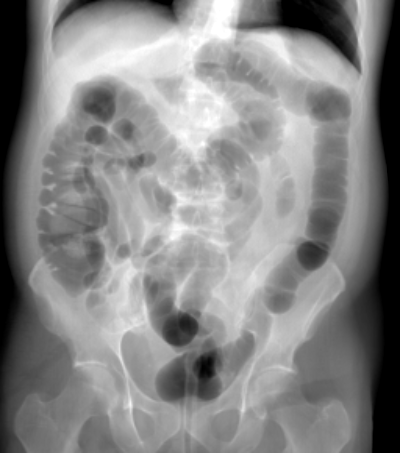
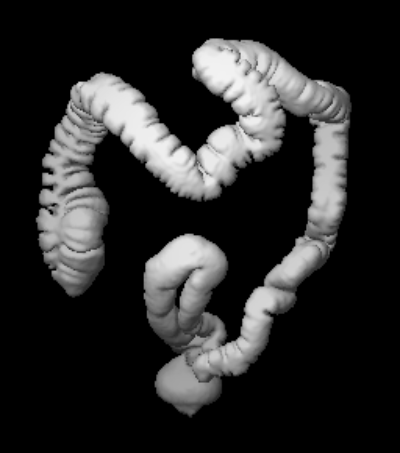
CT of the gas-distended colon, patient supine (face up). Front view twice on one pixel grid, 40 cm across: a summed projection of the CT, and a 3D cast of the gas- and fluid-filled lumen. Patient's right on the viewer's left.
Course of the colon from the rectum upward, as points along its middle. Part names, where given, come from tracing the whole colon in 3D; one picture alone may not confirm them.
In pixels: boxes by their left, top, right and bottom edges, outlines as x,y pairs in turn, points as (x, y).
Rectum: (191, 407), (170, 383), (195, 364), (196, 345).
Upper rectum or lowest sigmoid colon: (196, 345), (179, 330), (170, 324).
Sigmoid colon: (170, 324), (160, 303), (160, 279), (182, 256), (212, 265), (196, 295), (190, 320), (209, 323), (214, 356), (203, 370), (230, 361), (255, 334), (268, 301), (280, 295), (295, 269).
Sigmoid-descending junction: (295, 269), (310, 255), (315, 244), (320, 230).
Descending colon: (320, 230), (329, 212), (330, 177), (330, 140), (330, 121).
Splenic flexure: (330, 121), (329, 105), (305, 97).
Transverse colon: (305, 97), (271, 76), (237, 61), (205, 58), (227, 77), (258, 102), (263, 134), (229, 152), (204, 182), (173, 167), (146, 138), (122, 107).
Hepatic flexure: (122, 107), (97, 92), (94, 107).
Ascending colon: (94, 107), (81, 134), (65, 167), (68, 186).
Cecum-ascending junction: (68, 186), (72, 222).
Cecum: (72, 222), (75, 258), (76, 267).
Length along the centre, lowest rectum to cecum: 177 cm. Gas 1,790 mL, fluid 60 mL. Most fluid lies in the cecum-ascending junction (30 mL). Widest in the transverse colon, 3.8 cm. The splenic flexure is 13 cm and the hepatic flexure 14 cm above the top of the iliac crests.